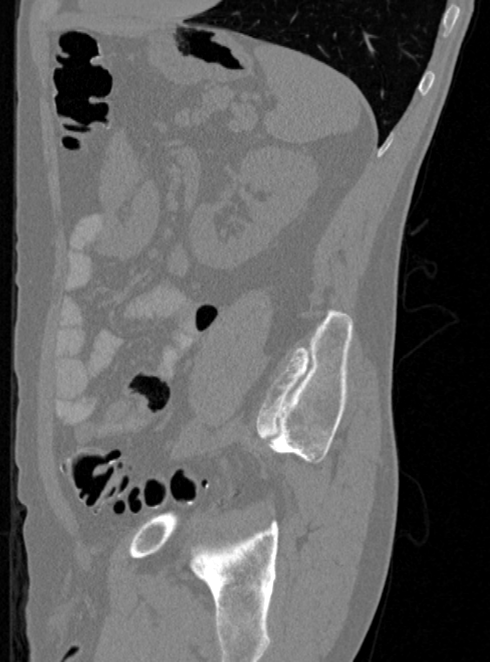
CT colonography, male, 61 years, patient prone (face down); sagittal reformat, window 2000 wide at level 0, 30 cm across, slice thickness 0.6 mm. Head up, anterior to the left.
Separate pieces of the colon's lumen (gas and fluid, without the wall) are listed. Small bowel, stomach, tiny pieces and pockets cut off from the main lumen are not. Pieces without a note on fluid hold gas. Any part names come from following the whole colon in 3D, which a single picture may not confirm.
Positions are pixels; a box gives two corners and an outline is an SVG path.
The plane lies 6 cm left of the midline. The open lumen of the colon shows in 6 places.
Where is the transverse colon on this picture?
x1=54 y1=31 x2=111 y2=124, 2.4 cm wide; x1=63 y1=137 x2=78 y2=148, 0.6 cm wide.
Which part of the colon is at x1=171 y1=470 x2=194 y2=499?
Sigmoid colon, 1.2 cm wide.
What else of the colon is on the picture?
Sigmoid colon, outline M113 451L119 452V455L116 458L104 461L103 463H98L91 470V476L95 479L98 475L105 474L112 467V471L97 498L92 504H87L89 494L84 493L81 498L80 494L82 489L77 486L74 476L75 466L83 457H100L101 459H105L108 454Z, 1.1 cm wide.
Sigmoid colon, x1=129 y1=489 x2=140 y2=511, 0.6 cm wide.
Sigmoid colon, x1=145 y1=480 x2=163 y2=504, 1.1 cm wide.